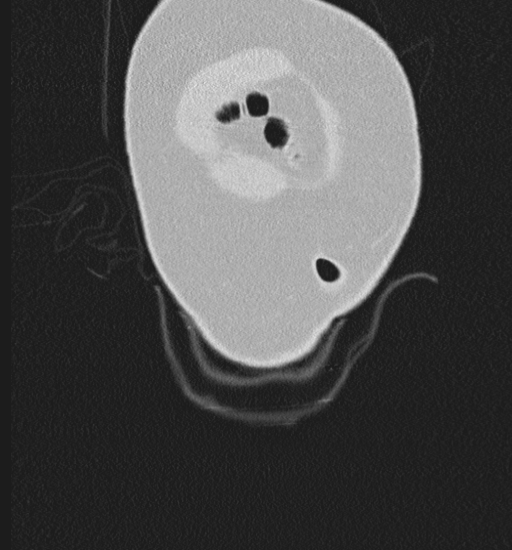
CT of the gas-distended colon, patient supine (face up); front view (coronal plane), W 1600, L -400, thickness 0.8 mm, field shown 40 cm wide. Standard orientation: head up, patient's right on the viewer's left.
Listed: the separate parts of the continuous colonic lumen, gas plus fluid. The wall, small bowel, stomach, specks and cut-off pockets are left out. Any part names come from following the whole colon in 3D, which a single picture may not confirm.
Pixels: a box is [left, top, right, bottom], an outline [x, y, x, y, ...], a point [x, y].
The open lumen of the colon shows in 3 places.
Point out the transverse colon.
Near the midline, [218, 105, 238, 121], 0.7 cm wide, gas only; near the midline, [247, 94, 267, 115], 1.5 cm wide, filled with gas; on the patient's left, [265, 119, 286, 145], 1.4 cm wide, no fluid.